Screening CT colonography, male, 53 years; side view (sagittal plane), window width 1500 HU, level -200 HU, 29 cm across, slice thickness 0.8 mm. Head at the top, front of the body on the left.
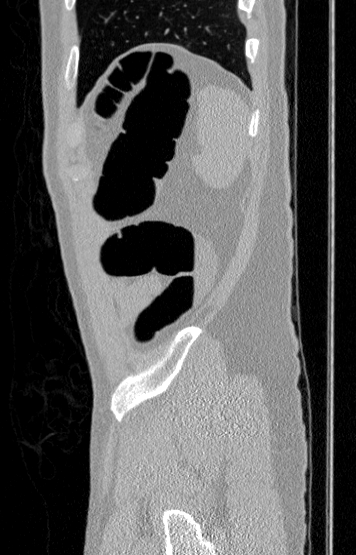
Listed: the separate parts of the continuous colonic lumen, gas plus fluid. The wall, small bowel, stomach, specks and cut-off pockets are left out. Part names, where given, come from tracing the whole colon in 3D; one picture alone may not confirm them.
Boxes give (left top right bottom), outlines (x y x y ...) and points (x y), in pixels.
The fluid lies against the posterior wall of the bowel, so the patient is supine (face up).
The plane lies 12 cm left of the midline. The open lumen of the colon shows in 4 places.
1. Loop of colon: outline (156 53 171 57 167 73 180 71 186 76 187 111 180 133 171 139 173 154 164 162 166 171 161 177 151 178 162 180 163 188 153 194 152 203 142 211 108 219 97 212 93 201 111 146 121 133 127 132 123 128 126 112 144 90); 4.5 cm wide; under 5% fluid, not tagged, about 20 HU, up to 9 mm deep, fluid at (153 180 163 192).
2. Loop of colon: outline (108 86 121 93 121 97 118 101 115 101 113 98 112 99 112 103 114 104 115 109 110 115 105 117 97 112 96 101 98 96 103 93 104 89); 1.4 cm wide; gas only.
3. Loop of colon: outline (144 221 182 227 191 235 210 241 219 264 212 273 214 283 203 306 190 306 151 337 141 340 135 332 139 315 174 279 194 276 192 270 162 273 154 265 135 275 115 275 105 270 101 250 107 239 115 234 120 239 123 228); 3.8 cm wide; 20% of it is fluid, untagged (50 HU), up to 24 mm deep, fluid at (191 235 219 308).
4. Loop of colon: outline (136 52 150 53 145 71 138 81 135 83 132 81 129 82 131 87 130 89 127 91 122 90 114 86 110 82 109 77 115 68 117 67 121 71 123 69 120 62 121 59); 1.9 cm wide; no fluid.